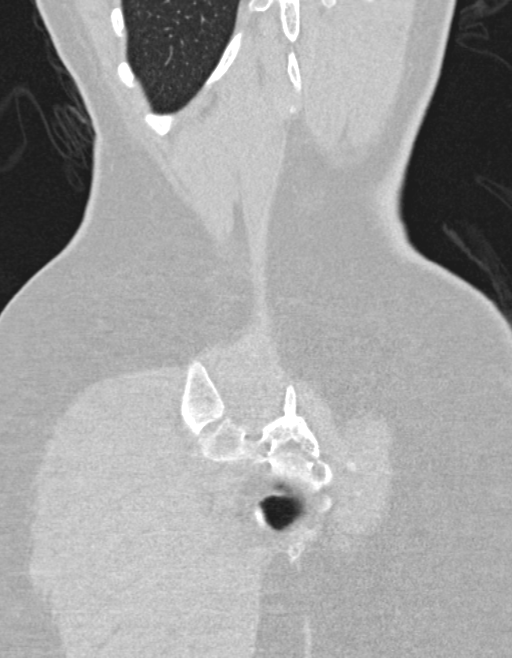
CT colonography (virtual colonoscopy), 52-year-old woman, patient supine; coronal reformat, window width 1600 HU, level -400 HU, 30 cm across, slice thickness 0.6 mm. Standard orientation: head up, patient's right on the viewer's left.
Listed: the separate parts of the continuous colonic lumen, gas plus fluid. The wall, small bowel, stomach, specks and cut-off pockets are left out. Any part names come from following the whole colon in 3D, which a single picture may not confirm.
Pixels: a box is [left, top, right, bottom], an outline [x, y, x, y, ...], a point [x, y].
The open lumen of the colon shows in one place.
1. Colon, near the midline: [263, 497, 297, 529]; 1.6 cm wide; filled with gas.